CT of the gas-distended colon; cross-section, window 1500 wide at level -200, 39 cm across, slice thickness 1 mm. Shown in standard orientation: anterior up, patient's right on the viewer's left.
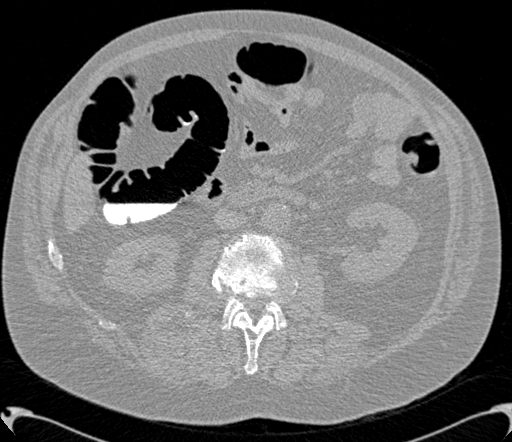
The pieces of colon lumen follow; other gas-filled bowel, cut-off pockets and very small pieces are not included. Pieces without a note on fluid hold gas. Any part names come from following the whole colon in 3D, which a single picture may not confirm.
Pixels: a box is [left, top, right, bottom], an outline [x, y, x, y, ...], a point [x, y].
Position: supine (face up), as the fluid layers on the posterior side.
The slice lies about 5 cm above the top of the iliac crests. Colon lumen: 6 pieces.
1. Ascending colon near the cecum, on the patient's right: [78, 78, 133, 148]; 2.9 cm wide.
2. Ascending colon, on the patient's right: [90, 166, 111, 182]; 1.0 cm wide.
3. Ascending colon, on the patient's right: [92, 153, 115, 163]; 0.7 cm wide.
4. Transverse colon running into the hepatic flexure, on the patient's right: outline [186, 75, 205, 80, 226, 109, 224, 145, 209, 147, 219, 154, 217, 163, 189, 193, 182, 187, 183, 196, 166, 212, 135, 223, 110, 223, 108, 199, 100, 190, 111, 177, 122, 172, 112, 193, 123, 180, 132, 184, 133, 170, 149, 180, 149, 168, 163, 170, 186, 140, 194, 139, 199, 116, 193, 109, 188, 121, 176, 116, 175, 130, 158, 129, 153, 121, 154, 96, 169, 79]; 3.0 cm wide; about 15% fluid, tagged bright, near 830 HU, up to 18 mm deep, fluid at [105, 201, 175, 224].
5. Transverse colon, near the midline: [237, 43, 305, 84]; 2.9 cm wide.
6. Descending colon, on the patient's left: outline [424, 133, 428, 133, 430, 138, 425, 138, 423, 142, 429, 146, 437, 146, 438, 163, 433, 169, 419, 172, 415, 169, 419, 162, 418, 153, 413, 149, 410, 149, 407, 152, 404, 151, 403, 145, 408, 138, 418, 137]; 1.5 cm wide.